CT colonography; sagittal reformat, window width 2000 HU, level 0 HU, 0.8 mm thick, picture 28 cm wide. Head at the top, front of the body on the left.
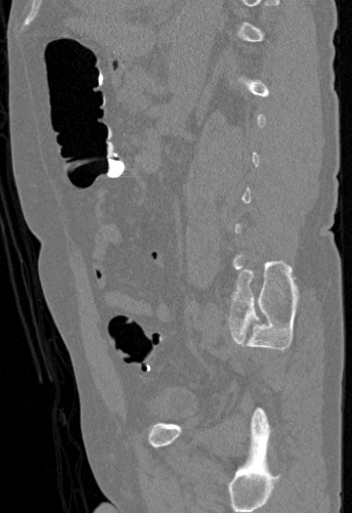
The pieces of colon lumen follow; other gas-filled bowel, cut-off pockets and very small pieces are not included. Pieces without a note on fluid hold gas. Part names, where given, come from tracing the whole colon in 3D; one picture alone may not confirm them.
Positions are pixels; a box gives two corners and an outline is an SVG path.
Patient supine (face up): fluid settles along the back wall.
The plane lies 3 cm left of the midline. The open lumen of the colon shows in 2 places.
| Part | Place | Width | Content |
| --- | --- | --- | --- |
| transverse colon | outline M62 39L77 42L95 57L97 85L91 89L100 91L102 99L98 106L102 116L96 121L106 127L104 141L111 143L112 153L124 166L119 174L99 173L87 186L73 183L69 172L105 159L67 161L73 158L62 156L63 146L57 140L60 133L52 124L45 51L49 43Z | 3.8 cm | 5% of it is fluid, contrast-tagged, about 1800 HU, up to 15 mm deep, fluid at x1=106 y1=142 x2=124 y2=174 |
| sigmoid colon | outline M116 316L126 317L125 324L135 323L141 329L144 336L151 342V348L140 361H126L124 359L129 358L131 356L130 354L116 347V340L109 332V324Z | 2.2 cm | gas |